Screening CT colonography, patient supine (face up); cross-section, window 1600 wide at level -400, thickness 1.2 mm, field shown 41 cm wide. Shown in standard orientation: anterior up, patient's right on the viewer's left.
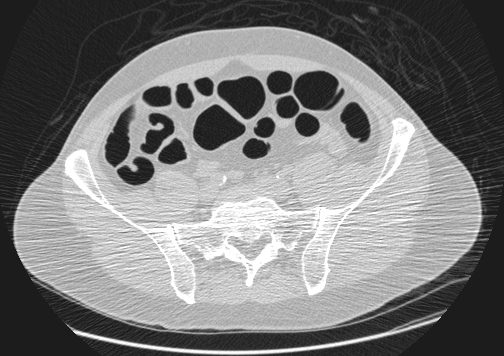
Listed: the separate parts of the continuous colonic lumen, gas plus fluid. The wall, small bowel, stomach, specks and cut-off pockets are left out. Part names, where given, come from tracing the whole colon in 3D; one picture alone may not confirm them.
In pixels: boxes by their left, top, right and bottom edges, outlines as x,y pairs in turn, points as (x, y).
The slice lies about 6 cm below the top of the iliac crests. Colon lumen: 4 pieces.
1. Colon, on the patient's right: (l=194, t=105, r=244, b=149); 3.0 cm wide; filled with gas.
2. Colon, near the midline: (l=218, t=77, r=264, b=118); 2.9 cm wide; no fluid.
3. Colon, on the patient's left: (l=294, t=71, r=342, b=109); 3.0 cm wide; no fluid.
4. Colon, on the patient's left: (l=341, t=103, r=369, b=140); 1.8 cm wide; filled with gas.